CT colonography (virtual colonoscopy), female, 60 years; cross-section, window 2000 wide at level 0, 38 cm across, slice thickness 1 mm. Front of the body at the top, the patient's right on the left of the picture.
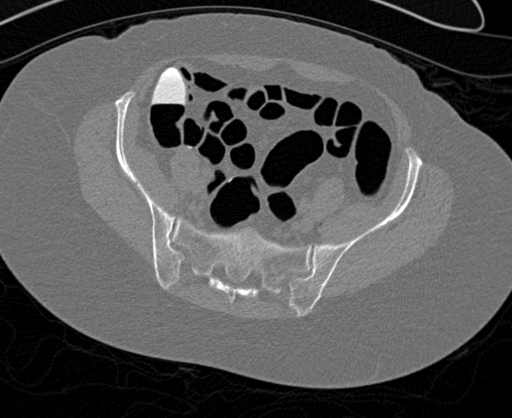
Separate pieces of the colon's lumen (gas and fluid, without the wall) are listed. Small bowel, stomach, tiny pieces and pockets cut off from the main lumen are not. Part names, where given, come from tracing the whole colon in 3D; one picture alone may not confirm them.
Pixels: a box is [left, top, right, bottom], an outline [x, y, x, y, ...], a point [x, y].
The fluid lies against the anterior wall of the bowel, so the patient is prone (face down).
Height: about 5 cm below the iliac crests. Colon lumen: 5 pieces.
Cecum, on the patient's right, at [150, 67, 185, 146]: 2.5 cm wide, about 50% fluid, tagged (770 HU), up to 30 mm deep, fluid at [151, 67, 185, 106]. Sigmoid colon, near the midline, at [210, 177, 258, 226]: 2.8 cm wide, filled with gas. Sigmoid colon, near the midline, at outline [300, 131, 312, 131, 320, 137, 322, 142, 320, 155, 301, 168, 286, 185, 269, 184, 261, 173, 266, 158, 279, 142]: 2.6 cm wide, no fluid. Sigmoid colon, near the midline, at [268, 192, 294, 220]: 1.6 cm wide, gas-filled, no fluid. Sigmoid-descending junction, on the patient's left, at [356, 122, 390, 194]: 2.5 cm wide, filled with gas.